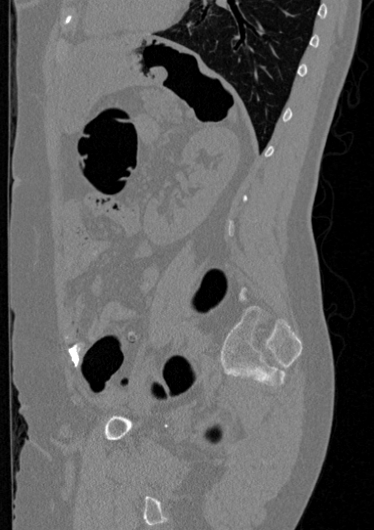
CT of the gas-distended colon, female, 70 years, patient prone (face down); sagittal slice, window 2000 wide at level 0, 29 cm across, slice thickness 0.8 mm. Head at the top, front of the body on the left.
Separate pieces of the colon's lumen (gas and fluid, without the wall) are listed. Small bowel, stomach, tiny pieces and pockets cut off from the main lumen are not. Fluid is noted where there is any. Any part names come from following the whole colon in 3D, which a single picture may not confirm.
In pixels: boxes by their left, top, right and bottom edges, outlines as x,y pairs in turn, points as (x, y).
The plane lies 4 cm left of the midline. 5 separate pieces of colon lumen.
| Part | Place | Width |
| --- | --- | --- |
| transverse colon | (l=78, t=108, r=136, b=193) | 3.8 cm |
| sigmoid colon | (l=82, t=337, r=122, b=391) | 2.6 cm |
| sigmoid colon | (l=153, t=384, r=165, b=397) | 0.7 cm |
| sigmoid colon | (l=163, t=356, r=193, b=394) | 2.1 cm |
| sigmoid-descending junction | outline (214,269,222,272,225,278,225,292,216,304,205,311,198,310,193,303,194,298,201,287,203,278,207,272) | 2.0 cm |